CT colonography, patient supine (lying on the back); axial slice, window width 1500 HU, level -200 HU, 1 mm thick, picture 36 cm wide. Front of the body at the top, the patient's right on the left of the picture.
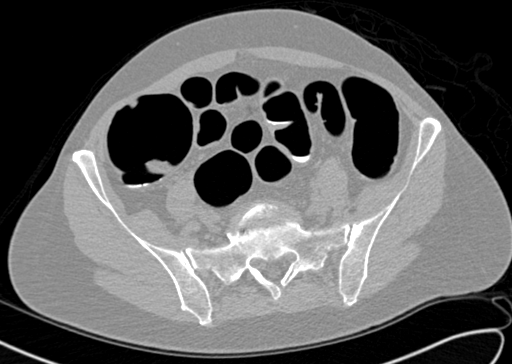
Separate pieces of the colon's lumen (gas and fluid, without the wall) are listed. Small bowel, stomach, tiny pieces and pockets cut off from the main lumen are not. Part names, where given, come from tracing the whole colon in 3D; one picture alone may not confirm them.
In pixels: boxes by their left, top, right and bottom edges, outlines as x,y pairs in turn, points as (x, y).
The slice lies about 5 cm below the iliac crests. The open lumen of the colon shows in 6 places.
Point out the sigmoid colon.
On the patient's right, (l=194, t=150, r=251, b=205), 3.4 cm wide, gas only; near the midline, (l=255, t=146, r=290, b=181), 2.2 cm wide, gas only; near the midline, outline (286,92,292,93,296,97,307,126,310,146,308,149,309,158,305,161,293,159,292,152,288,147,276,139,275,131,288,127,294,121,291,119,269,119,263,108,268,100), 1.9 cm wide, 5% of it is fluid, contrast-tagged, about 830 HU, up to 6 mm deep, fluid at (l=292, t=154, r=309, b=161); near the midline, (l=265, t=82, r=278, b=95), 0.6 cm wide, filled with gas.
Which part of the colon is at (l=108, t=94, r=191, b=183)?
Cecum, 4.5 cm wide, gas-filled; some tagged residue lies along the wall.
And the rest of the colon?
Sigmoid-descending junction, on the patient's left, (l=342, t=77, r=397, b=177), 3.1 cm wide, no fluid.